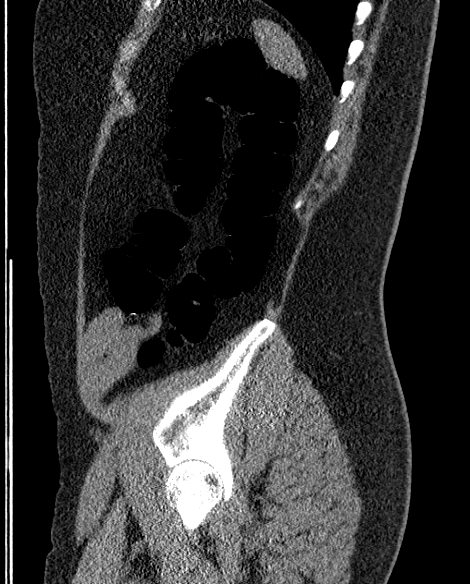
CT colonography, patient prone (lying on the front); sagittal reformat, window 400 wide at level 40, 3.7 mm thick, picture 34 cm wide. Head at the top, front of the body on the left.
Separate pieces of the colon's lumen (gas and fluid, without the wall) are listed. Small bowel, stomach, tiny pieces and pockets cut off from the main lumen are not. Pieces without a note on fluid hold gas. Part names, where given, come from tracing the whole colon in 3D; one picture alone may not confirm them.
Boxes give (left top right bottom), outlines (x y x y ...) and points (x y), in pixels.
The plane lies 10 cm left of the midline. Colon lumen: 5 pieces.
1. Transverse colon: outline (112 250 119 251 123 258 134 260 143 271 160 282 160 290 155 299 142 310 141 308 137 312 130 312 118 302 105 267 106 256); 2.9 cm wide.
2. Transverse colon: outline (158 212 163 214 166 212 176 217 186 230 185 241 181 246 168 244 172 250 178 252 178 258 165 276 127 250 129 246 139 247 135 239 138 235 145 236 148 233 138 229 141 219); 2.3 cm wide.
3. Junction of the sigmoid and descending colon: (142 344 160 360); 0.9 cm wide.
4. Stretch from the descending colon to the transverse colon: outline (234 39 254 46 263 64 259 76 272 70 294 85 297 106 290 120 276 120 292 126 293 146 285 153 269 151 286 158 289 170 280 190 268 188 278 195 276 208 259 215 274 223 267 256 251 287 224 296 199 270 199 261 221 247 226 264 236 268 237 251 228 240 238 233 226 229 223 212 233 198 230 180 239 177 238 150 249 145 240 133 242 123 258 112 234 108 231 86 224 103 210 94 199 97 220 110 222 126 218 176 202 190 196 210 179 198 183 184 172 180 167 165 185 158 170 157 165 138 179 128 170 118 181 71 200 53 210 56 211 48 224 50); 3.2 cm wide.
5. Descending colon near the sigmoid colon: outline (192 275 202 281 211 300 199 300 189 295 185 296 186 300 194 307 199 309 210 307 213 311 205 332 200 338 194 340 189 339 183 331 178 329 178 325 172 322 168 307 171 296); 2.1 cm wide.